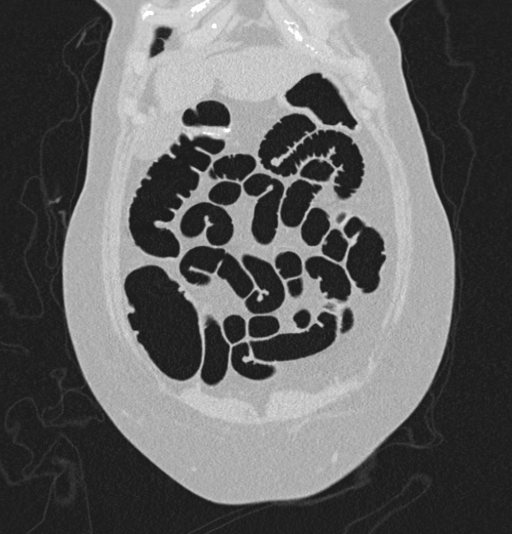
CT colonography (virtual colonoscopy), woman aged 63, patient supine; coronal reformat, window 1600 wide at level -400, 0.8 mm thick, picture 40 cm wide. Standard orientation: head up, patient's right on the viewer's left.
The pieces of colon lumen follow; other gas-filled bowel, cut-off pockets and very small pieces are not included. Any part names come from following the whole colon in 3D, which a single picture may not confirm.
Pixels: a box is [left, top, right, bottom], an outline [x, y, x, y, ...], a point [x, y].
4 separate pieces of colon lumen.
| Part | Side | Place | Width | Content |
| --- | --- | --- | --- | --- |
| cecum near the ascending colon | on the patient's right | [125, 265, 201, 379] | 4.7 cm | gas only |
| transverse colon running into the right colic (hepatic) flexure | on the patient's right | outline [182, 135, 190, 141, 197, 137, 222, 140, 223, 147, 216, 153, 199, 146, 193, 148, 207, 155, 209, 163, 204, 170, 189, 168, 198, 175, 196, 187, 188, 191, 187, 197, 175, 195, 181, 203, 168, 209, 173, 213, 171, 219, 157, 219, 160, 222, 152, 223, 161, 231, 168, 230, 178, 243, 175, 256, 157, 256, 136, 244, 130, 229, 130, 208, 142, 180, 152, 178, 148, 173, 150, 167, 164, 155, 176, 158, 171, 148, 181, 145] | 2.9 cm | almost all gas |
| right colic (hepatic) flexure | on the patient's right | [183, 100, 229, 125] | 1.9 cm | gas only |
| transverse colon | on the patient's left | outline [353, 217, 356, 217, 364, 227, 375, 231, 383, 243, 380, 253, 384, 255, 384, 259, 377, 272, 378, 282, 376, 287, 368, 292, 364, 291, 363, 287, 357, 286, 357, 282, 347, 269, 350, 248, 357, 243, 361, 233, 358, 230, 350, 237, 346, 234, 344, 229] | 2.6 cm | gas only |